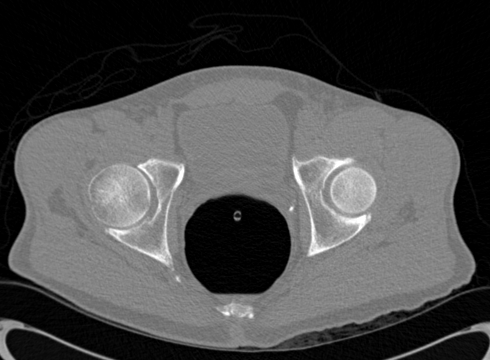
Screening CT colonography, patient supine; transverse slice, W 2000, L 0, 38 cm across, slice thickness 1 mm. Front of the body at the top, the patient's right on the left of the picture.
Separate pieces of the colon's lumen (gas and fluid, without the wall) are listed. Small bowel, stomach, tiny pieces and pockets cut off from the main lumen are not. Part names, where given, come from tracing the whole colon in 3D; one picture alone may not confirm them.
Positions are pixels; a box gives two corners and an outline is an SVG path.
Level: about 14 cm below the top of the iliac crests. Colon lumen: one piece.
1. Rectum, near the midline: x1=185 y1=196 x2=290 y2=292; 7.5 cm wide; filled with gas.
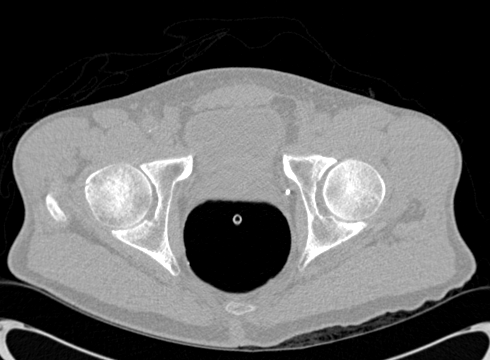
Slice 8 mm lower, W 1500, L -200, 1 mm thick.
Colon lumen: one piece.
1. Rectum, near the midline: x1=184 y1=201 x2=290 y2=291; 7.0 cm wide; gas-filled, no fluid.
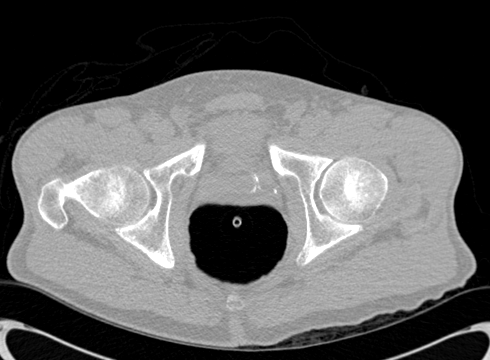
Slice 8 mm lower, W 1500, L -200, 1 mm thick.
Colon lumen: one piece.
1. Rectum, near the midline: x1=189 y1=205 x2=287 y2=282; 5.8 cm wide; gas only.